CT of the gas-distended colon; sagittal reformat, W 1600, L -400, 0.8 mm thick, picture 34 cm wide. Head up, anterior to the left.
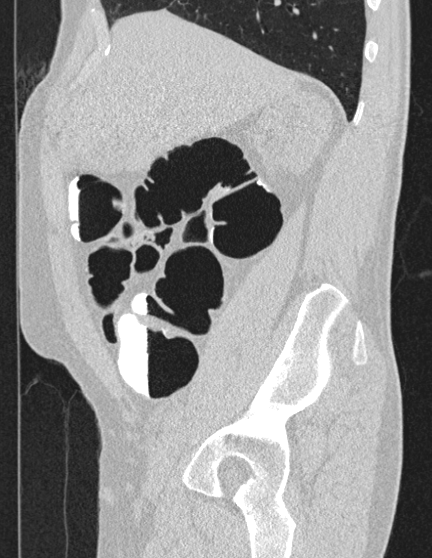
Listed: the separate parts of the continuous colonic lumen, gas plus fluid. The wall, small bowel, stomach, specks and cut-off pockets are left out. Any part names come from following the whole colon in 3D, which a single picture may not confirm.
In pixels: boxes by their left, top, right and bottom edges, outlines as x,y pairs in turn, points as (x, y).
Patient prone (face down): fluid settles along the front wall.
The plane lies 7 cm right of the midline. 6 separate pieces of colon lumen.
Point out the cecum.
(l=116, t=328, r=197, b=397), 4.7 cm wide, fluid fills about 40%, contrast-tagged, about 740 HU, up to 27 mm deep, fluid at (l=116, t=328, r=150, b=396).
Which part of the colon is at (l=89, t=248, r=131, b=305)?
Sigmoid colon, 2.7 cm wide, no fluid.
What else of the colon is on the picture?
Transverse colon, (l=69, t=175, r=121, b=241), 3.4 cm wide, fluid fills about 20%, tagged (690 HU), up to 10 mm deep, fluid at (l=69, t=177, r=81, b=238).
Ascending colon, outline (189,247,207,249,221,270,220,303,206,310,210,321,207,331,192,333,161,316,131,313,134,297,145,294,165,312,175,314,157,295,156,284,166,277,169,257), 4.4 cm wide, about 5% fluid, contrast-tagged, about 750 HU, up to 15 mm deep, fluid at (l=131, t=294, r=149, b=314).
Transverse colon running into the hepatic flexure, outline (214,137,238,147,249,167,244,174,255,175,234,186,223,186,223,181,218,181,207,190,196,210,186,212,181,208,180,219,172,223,166,223,158,212,159,224,146,225,137,212,135,194,139,186,149,190,146,179,155,182,148,173,153,164,160,158,168,161,175,147,192,147,195,142), 4.0 cm wide, no fluid.
Ascending colon near the hepatic flexure, (l=213, t=182, r=282, b=257), 4.2 cm wide, gas-filled; some tagged residue lies along the wall.